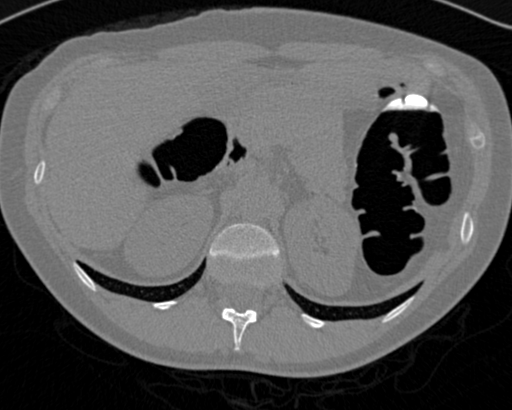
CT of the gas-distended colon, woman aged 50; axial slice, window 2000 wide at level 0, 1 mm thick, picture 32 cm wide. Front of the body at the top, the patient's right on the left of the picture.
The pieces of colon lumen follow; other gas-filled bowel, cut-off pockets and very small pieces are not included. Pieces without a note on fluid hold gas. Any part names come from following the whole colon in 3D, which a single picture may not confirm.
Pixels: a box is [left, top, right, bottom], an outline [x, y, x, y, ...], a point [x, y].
Position: prone (face down), as the fluid layers on the front side.
The slice lies about 14 cm above the top of the iliac crests. Colon lumen: 3 pieces.
Hepatic flexure, on the patient's right, at [140, 164, 159, 185]: 0.8 cm wide. Transverse colon running into the hepatic flexure, on the patient's right, at [153, 118, 226, 180]: 2.9 cm wide. Descending colon running into the left colic (splenic) flexure, on the patient's left, at outline [409, 94, 437, 109, 445, 146, 439, 154, 448, 162, 446, 171, 422, 179, 447, 177, 450, 190, 443, 202, 428, 202, 412, 174, 411, 155, 420, 147, 401, 146, 398, 134, 388, 133, 389, 146, 403, 160, 401, 169, 390, 173, 413, 196, 401, 209, 413, 210, 423, 226, 408, 235, 420, 238, 419, 250, 397, 272, 381, 274, 363, 250, 364, 239, 381, 233, 362, 233, 359, 216, 367, 212, 352, 204, 359, 187, 358, 156, 385, 107]: 2.8 cm wide, fluid fills about 5%, tagged (1060 HU), up to 12 mm deep, fluid at [384, 94, 437, 112].